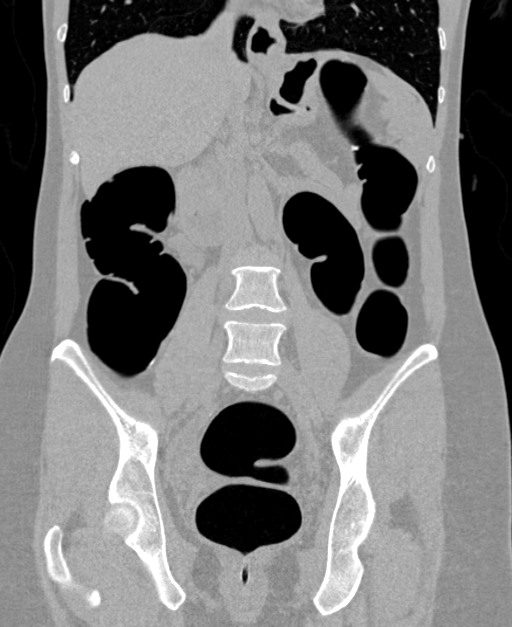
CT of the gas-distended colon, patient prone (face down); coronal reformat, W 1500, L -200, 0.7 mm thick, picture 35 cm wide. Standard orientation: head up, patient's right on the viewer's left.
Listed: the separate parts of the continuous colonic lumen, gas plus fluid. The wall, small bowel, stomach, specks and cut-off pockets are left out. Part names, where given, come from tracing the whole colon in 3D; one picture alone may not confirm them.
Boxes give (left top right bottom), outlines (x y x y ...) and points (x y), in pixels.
The open lumen of the colon shows in 8 places.
Hepatic flexure running into the ascending colon, on the patient's right, at (81 167 185 374): 5.0 cm wide, filled with gas. Rectum, near the midline, at (196 485 300 551): 4.3 cm wide, no fluid. Upper rectum or lowest sigmoid colon, near the midline, at (201 402 294 482): 4.1 cm wide, no fluid. Sigmoid colon, on the patient's left, at outline (303 192 328 201 356 235 363 275 346 312 329 309 313 287 311 268 328 256 308 258 285 231 284 208 294 195): 3.5 cm wide, gas-filled, no fluid. Descending colon running into the left colic (splenic) flexure, on the patient's left, at (320 61 366 121): 2.8 cm wide, gas only. Descending colon, on the patient's left, at outline (355 128 363 132 370 144 400 154 415 171 413 196 399 215 400 221 395 228 376 228 363 212 363 185 367 179 358 174 363 163 356 160 360 145 356 144 350 131): 3.4 cm wide, filled with gas. Descending colon near the sigmoid colon, on the patient's left, at (356 290 406 356): 3.4 cm wide, filled with gas. Transverse colon, on the patient's left, at (373 237 407 286): 2.3 cm wide, no fluid.